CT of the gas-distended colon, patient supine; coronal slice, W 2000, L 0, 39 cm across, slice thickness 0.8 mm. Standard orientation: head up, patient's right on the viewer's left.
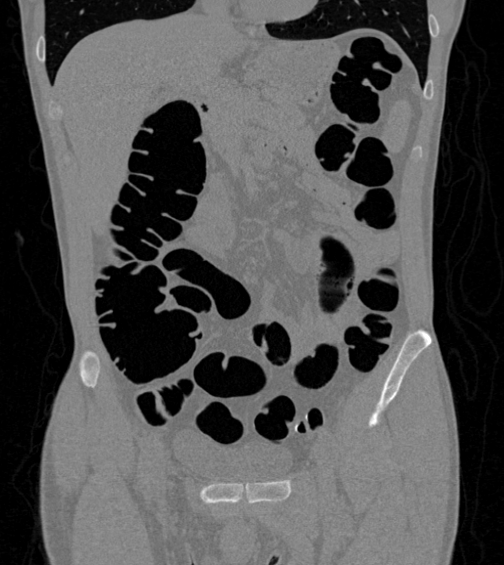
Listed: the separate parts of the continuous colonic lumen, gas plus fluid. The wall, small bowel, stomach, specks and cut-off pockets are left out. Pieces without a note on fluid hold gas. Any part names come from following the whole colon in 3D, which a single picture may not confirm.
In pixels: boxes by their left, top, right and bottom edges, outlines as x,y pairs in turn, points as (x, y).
The open lumen of the colon shows in 12 places.
1. Cecum near the ascending colon, on the patient's right: outline (133,262,136,265,129,271,131,275,152,265,165,277,165,285,157,287,164,298,153,312,185,311,197,324,187,335,193,338,201,334,193,340,190,357,175,370,137,383,124,374,124,366,119,369,116,363,120,357,112,359,101,337,100,327,116,327,115,321,99,321,113,310,99,314,96,310,96,298,101,298,105,290,96,288,97,280,111,277,103,270); 5.0 cm wide.
2. Hepatic flexure running into the ascending colon, on the patient's right: outline (178,100,191,104,199,118,201,131,192,141,203,149,205,175,197,193,174,191,195,198,188,218,160,213,180,225,173,239,145,228,161,244,141,237,157,251,144,260,117,243,112,230,124,227,112,221,112,212,116,205,131,212,119,201,125,183,146,196,129,175,154,177,131,171,129,159,133,151,144,156,149,151,133,142,139,131,154,132,143,125,148,117); 4.2 cm wide.
3. Sigmoid colon, near the midline: (l=194, t=352, r=265, b=396); 2.8 cm wide.
4. Sigmoid colon, near the midline: (l=197, t=402, r=242, b=443); 2.4 cm wide.
5. Sigmoid colon, near the midline: (l=255, t=396, r=294, b=439); 2.0 cm wide.
6. Sigmoid colon, on the patient's left: (l=308, t=408, r=321, b=428); 1.0 cm wide.
7. Descending colon, on the patient's left: (l=315, t=125, r=354, b=170); 2.3 cm wide.
8. Descending colon running into the splenic flexure, on the patient's left: outline (367,37,378,39,389,54,397,56,401,65,399,70,392,72,379,60,371,63,373,70,389,74,390,80,382,89,376,88,367,77,360,81,377,95,378,107,376,120,360,122,338,109,331,96,331,85,336,83,333,80,335,73,344,77,347,75,338,67,344,56,354,57,351,52,353,42); 2.6 cm wide.
9. Sigmoid colon, on the patient's left: outline (369,314,384,317,377,321,383,324,389,323,391,328,388,336,372,338,378,343,387,345,387,347,377,355,377,359,370,370,362,371,350,361,349,349,354,349,355,345,348,344,345,341,345,333,349,328,356,327,364,335,369,336,371,331,363,321); 2.0 cm wide.
10. Descending colon, on the patient's left: (l=347, t=137, r=392, b=185); 2.7 cm wide.
11. Descending colon, on the patient's left: (l=355, t=188, r=395, b=228); 2.4 cm wide.
12. Sigmoid-descending junction, on the patient's left: (l=358, t=279, r=397, b=310); 2.2 cm wide.